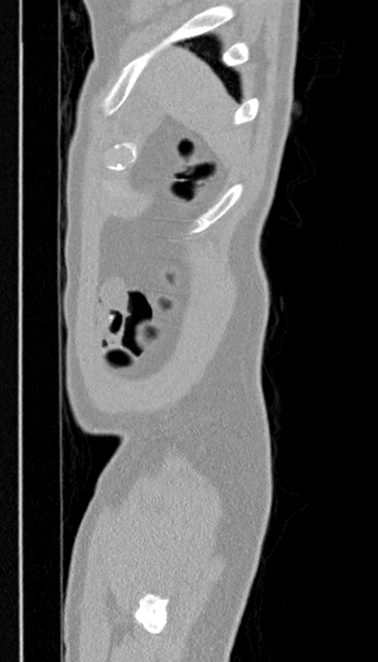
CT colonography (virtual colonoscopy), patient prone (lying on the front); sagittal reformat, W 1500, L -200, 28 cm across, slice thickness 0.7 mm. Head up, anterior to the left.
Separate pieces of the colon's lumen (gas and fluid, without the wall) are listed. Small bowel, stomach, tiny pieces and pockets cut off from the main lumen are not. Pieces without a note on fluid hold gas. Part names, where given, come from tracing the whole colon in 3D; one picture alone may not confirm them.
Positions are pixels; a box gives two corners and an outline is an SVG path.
The plane lies 15 cm right of the midline. Colon lumen: 3 pieces.
1. Colonic loop: x1=108 y1=350 x2=129 y2=365; 1.0 cm wide.
2. Colonic loop: outline M206 164L212 166V168L210 169V172L206 175L200 176L191 181V197L188 198L183 195L177 194L174 190L175 183L185 182L191 179L185 177H178L177 175H191L196 167Z; 1.0 cm wide.
3. Colonic loop: x1=179 y1=141 x2=191 y2=153; 0.8 cm wide.